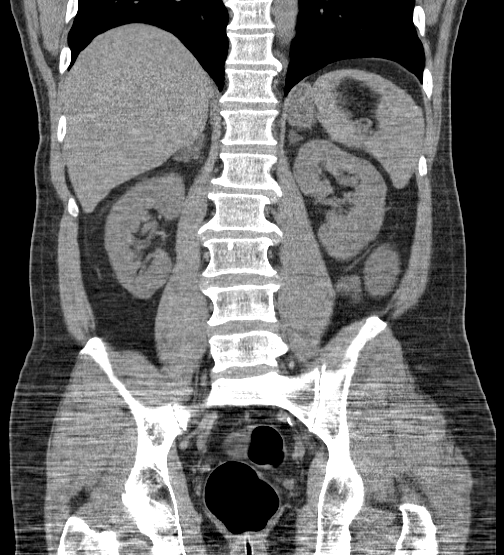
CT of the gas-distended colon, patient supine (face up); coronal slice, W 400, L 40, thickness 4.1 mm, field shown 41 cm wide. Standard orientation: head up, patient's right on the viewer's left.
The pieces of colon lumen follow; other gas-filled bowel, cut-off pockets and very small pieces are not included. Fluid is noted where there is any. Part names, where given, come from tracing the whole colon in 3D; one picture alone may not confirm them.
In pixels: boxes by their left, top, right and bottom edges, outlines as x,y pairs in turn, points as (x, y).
Colon lumen: 3 pieces.
Rectum, near the midline, at (l=206, t=462, r=277, b=532): 4.5 cm wide, gas-filled; some tagged residue lies along the wall. Colon, near the midline, at (l=250, t=428, r=281, b=462): 2.1 cm wide. Colon, on the patient's left, at (l=360, t=243, r=402, b=296): 2.7 cm wide, filled with fluid, not tagged, about 60 HU.